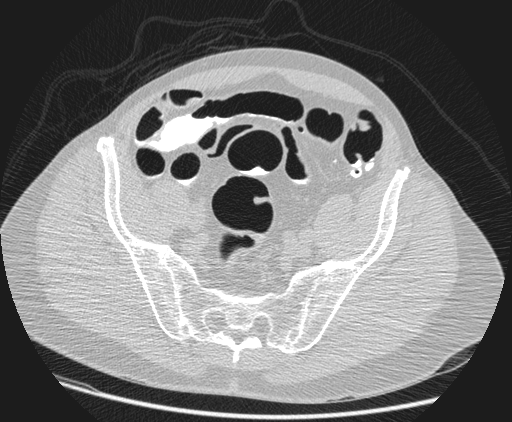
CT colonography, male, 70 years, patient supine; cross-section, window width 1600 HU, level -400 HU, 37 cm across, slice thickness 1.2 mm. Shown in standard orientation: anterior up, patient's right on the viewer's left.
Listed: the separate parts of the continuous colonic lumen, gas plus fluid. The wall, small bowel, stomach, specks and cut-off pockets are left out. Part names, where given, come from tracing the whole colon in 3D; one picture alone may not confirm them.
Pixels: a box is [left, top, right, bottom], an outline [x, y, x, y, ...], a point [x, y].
Level: about 8 cm below the iliac crests. The open lumen of the colon shows in 5 places.
1. Sigmoid colon, near the midline: [212, 177, 272, 231]; 2.9 cm wide; gas-filled, no fluid.
2. Sigmoid colon near the rectum, near the midline: outline [228, 236, 236, 238, 243, 238, 244, 236, 247, 236, 252, 240, 252, 243, 249, 246, 243, 246, 238, 243, 230, 247, 232, 248, 228, 249, 231, 251, 222, 251, 224, 248, 223, 246, 222, 247, 224, 245, 223, 244, 227, 242, 224, 241, 226, 240, 225, 238, 227, 238]; 0.7 cm wide; filled with gas.
3. Sigmoid colon, near the midline: [228, 131, 281, 174]; 3.1 cm wide; about 10% fluid, contrast-tagged, about 910 HU, up to 7 mm deep, fluid at [243, 165, 267, 174].
4. Sigmoid colon, on the patient's left: [306, 109, 342, 140]; 1.7 cm wide; gas only.
5. Sigmoid colon, on the patient's left: outline [362, 111, 370, 113, 380, 126, 381, 141, 379, 148, 374, 151, 373, 155, 368, 160, 365, 161, 359, 152, 355, 152, 354, 156, 356, 159, 354, 162, 350, 162, 344, 153, 344, 145, 349, 132, 354, 132, 357, 129, 360, 132, 366, 132, 372, 127, 369, 120, 359, 116]; 1.7 cm wide; gas-filled; some tagged residue lies along the wall.